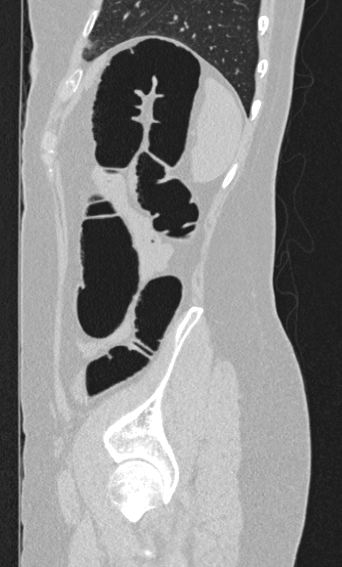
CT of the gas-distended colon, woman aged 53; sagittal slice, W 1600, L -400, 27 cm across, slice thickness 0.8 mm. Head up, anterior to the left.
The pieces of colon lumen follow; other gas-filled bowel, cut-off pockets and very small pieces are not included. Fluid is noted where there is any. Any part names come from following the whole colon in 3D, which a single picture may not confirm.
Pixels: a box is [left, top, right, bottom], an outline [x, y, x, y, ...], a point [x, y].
Position: prone, as the fluid layers on the anterior side.
The plane lies 10 cm left of the midline. The open lumen of the colon shows in 6 places.
| Part | Place | Width | Content |
| --- | --- | --- | --- |
| sigmoid-descending junction | outline [117, 346, 136, 351, 148, 360, 132, 375, 96, 393, 91, 395, 87, 389, 77, 389, 74, 386, 75, 373, 81, 368, 81, 365, 105, 355, 110, 360, 113, 356, 109, 352] | 2.4 cm | 15% of it is fluid, untagged (20 HU), up to 12 mm deep, fluid at [74, 362, 89, 390] |
| transverse colon | [75, 217, 138, 337] | 4.2 cm | almost all gas |
| transverse colon | [87, 202, 114, 215] | 0.9 cm | gas |
| stretch from the descending colon to the transverse colon | [92, 39, 199, 167] | 3.4 cm | gas |
| descending colon | outline [143, 152, 163, 167, 164, 174, 156, 179, 156, 184, 176, 179, 190, 193, 188, 203, 196, 206, 197, 217, 181, 225, 181, 228, 193, 225, 183, 235, 169, 235, 170, 230, 167, 228, 156, 229, 153, 221, 160, 214, 151, 214, 138, 200, 140, 195, 133, 189, 135, 185, 130, 182, 129, 174, 137, 166] | 2.8 cm | about 5% fluid, not tagged, about 0 HU, up to 8 mm deep, fluid at [129, 168, 138, 192] |
| descending colon near the sigmoid colon | outline [164, 276, 173, 276, 179, 280, 180, 298, 162, 336, 156, 340, 158, 344, 154, 350, 136, 336, 139, 329, 136, 328, 135, 320, 138, 318, 135, 309, 141, 300, 141, 292, 148, 282] | 2.9 cm | gas |